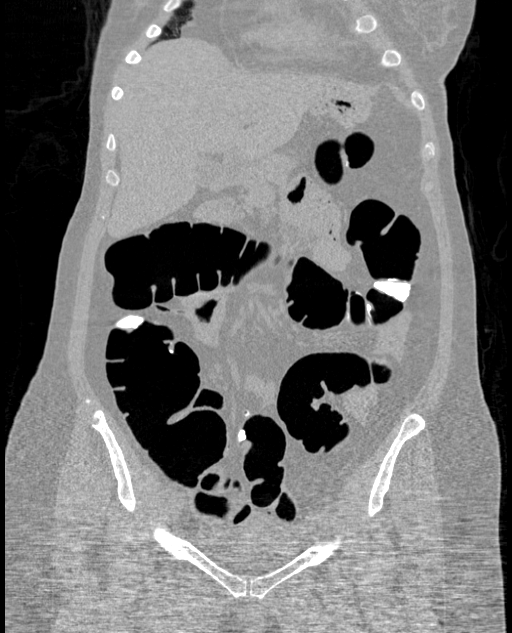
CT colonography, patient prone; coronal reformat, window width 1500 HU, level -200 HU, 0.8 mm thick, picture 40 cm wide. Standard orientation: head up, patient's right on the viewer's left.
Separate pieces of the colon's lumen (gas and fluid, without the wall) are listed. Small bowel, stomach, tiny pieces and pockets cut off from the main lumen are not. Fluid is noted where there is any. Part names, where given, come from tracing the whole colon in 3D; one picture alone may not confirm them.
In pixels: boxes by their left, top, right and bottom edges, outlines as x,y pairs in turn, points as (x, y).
Colon lumen: 11 pieces.
| Part | Side | Place | Width | Content |
| --- | --- | --- | --- | --- |
| transverse colon running into the right colic (hepatic) flexure | on the patient's right | outline (179,222,187,222,191,228,200,223,216,226,221,235,224,227,238,231,245,237,239,259,250,241,255,243,255,251,261,243,266,244,267,250,236,283,232,275,223,285,222,271,217,268,216,286,201,289,198,271,196,291,175,294,176,279,172,277,172,296,167,300,155,301,157,286,153,283,149,286,148,305,118,305,113,296,115,278,105,262,108,249,132,237,142,235,149,239,154,229) | 4.2 cm | gas |
| cecum near the ascending colon | on the patient's right | outline (128,315,166,327,172,338,162,342,168,344,171,354,181,342,197,357,198,386,188,404,172,413,165,423,172,425,192,412,211,411,224,424,222,456,196,476,192,487,169,476,150,456,127,421,130,414,117,404,114,391,124,391,126,386,112,386,106,365,123,363,125,358,108,359,106,351,112,330,129,334,138,328,117,326) | 5.1 cm | under 5% fluid, contrast-tagged, about 1630 HU, fluid at (l=117, t=315, r=143, b=327) |
| sigmoid colon | near the midline | (l=244, t=416, r=285, b=506) | 2.5 cm | gas, with bright residue at its wall |
| sigmoid colon | near the midline | outline (283,494,285,494,286,498,294,508,293,517,290,519,279,516,276,511) | 1.3 cm | gas |
| sigmoid colon near the descending colon | on the patient's left | outline (317,353,357,355,367,364,369,382,354,383,335,392,320,380,323,393,313,396,309,406,316,412,322,404,328,405,331,412,341,416,338,424,345,424,347,431,327,451,322,445,311,452,302,438,289,432,277,404,289,369,301,358) | 2.9 cm | gas |
| transverse colon | on the patient's left | (l=287, t=257, r=347, b=328) | 3.5 cm | gas |
| transverse colon near the left colic (splenic) flexure | on the patient's left | (l=315, t=140, r=341, b=182) | 1.9 cm | gas |
| transverse colon near the left colic (splenic) flexure | on the patient's left | (l=345, t=133, r=372, b=167) | 2.1 cm | gas |
| transverse colon | on the patient's left | outline (367,200,381,202,393,212,380,229,380,236,388,233,400,215,414,225,419,235,410,278,399,281,409,285,402,307,385,321,376,323,368,317,366,306,373,304,367,298,368,292,373,289,382,295,376,282,397,283,401,279,374,278,361,248,363,242,356,239,351,244,347,240,352,211) | 3.4 cm | about 10% fluid, tagged bright, near 2060 HU, fluid at (l=375, t=280, r=409, b=302) and (l=366, t=304, r=375, b=318) |
| transverse colon | on the patient's left | (l=350, t=292, r=364, b=323) | 1.1 cm | gas, with bright residue at its wall |
| junction of the sigmoid and descending colon | on the patient's left | (l=372, t=365, r=389, b=382) | 1.0 cm | gas |